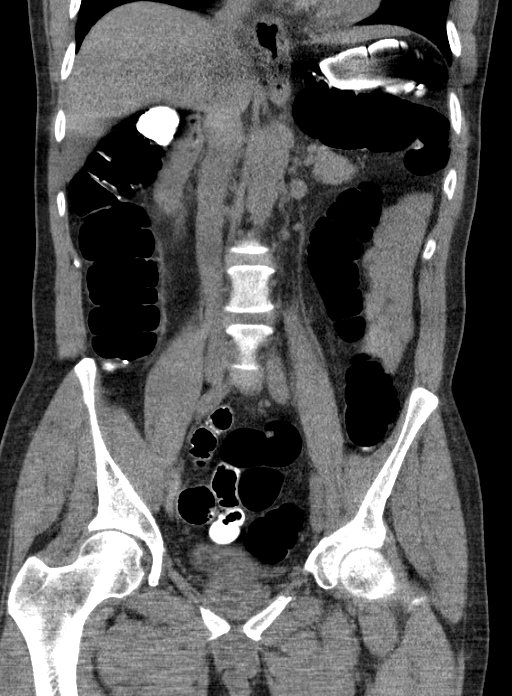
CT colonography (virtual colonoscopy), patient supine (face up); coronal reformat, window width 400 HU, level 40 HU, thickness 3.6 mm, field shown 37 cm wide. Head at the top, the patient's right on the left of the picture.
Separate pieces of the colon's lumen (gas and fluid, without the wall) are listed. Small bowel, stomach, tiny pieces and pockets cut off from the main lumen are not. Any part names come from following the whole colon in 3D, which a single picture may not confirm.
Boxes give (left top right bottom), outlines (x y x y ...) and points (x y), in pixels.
Colon lumen: 11 pieces.
1. Colonic loop, on the patient's right: outline (117 131 136 134 156 148 158 160 153 174 138 186 130 181 128 191 112 187 103 178 93 177 115 200 80 214 70 193 73 182 81 172 92 177 88 163); 3.5 cm wide; a trace of fluid.
2. Colonic loop, on the patient's right: (80 204 158 358); 3.7 cm wide; gas only.
3. Colonic loop, on the patient's right: (137 107 177 146); 2.3 cm wide; filled with fluid, contrast-tagged, about 2530 HU.
4. Colonic loop, near the midline: (223 424 299 464); 2.4 cm wide; filled with gas.
5. Colonic loop, near the midline: (240 469 281 509); 2.6 cm wide; gas only.
6. Colonic loop, near the midline: outline (285 506 298 509 301 515 300 524 299 527 292 523 288 524 290 531 295 533 292 545 284 546 285 553 281 557 276 560 268 560 251 551 247 545 247 540 253 536 249 528 256 520 264 520 270 516 271 512); 2.5 cm wide; gas-filled, no fluid.
7. Colonic loop, on the patient's left: outline (306 74 315 85 324 85 329 92 349 93 355 98 388 96 438 114 447 123 444 162 425 172 407 166 408 154 428 147 419 131 402 146 379 150 365 144 333 146 305 130 296 118 295 107 307 90); 3.9 cm wide; gas only.
8. Colonic loop, on the patient's left: outline (355 190 370 198 373 194 369 191 374 191 377 214 374 223 367 225 371 232 366 240 353 237 361 245 361 251 350 260 355 267 356 282 348 290 358 292 359 306 356 312 335 317 312 271 309 247 319 220 325 218 336 224 338 220 329 215 330 209 341 203 345 192); 3.0 cm wide; filled with gas.
9. Colonic loop, on the patient's left: outline (383 39 403 41 415 51 420 68 415 80 423 85 423 94 417 94 415 87 401 92 390 92 383 87 343 89 312 72 325 59 349 49 368 47); 3.6 cm wide; part gas, part fluid.
10. Colonic loop, on the patient's left: (338 319 361 338); 1.3 cm wide; filled with gas.
11. Colonic loop, on the patient's left: (346 363 397 444); 3.2 cm wide; no fluid.